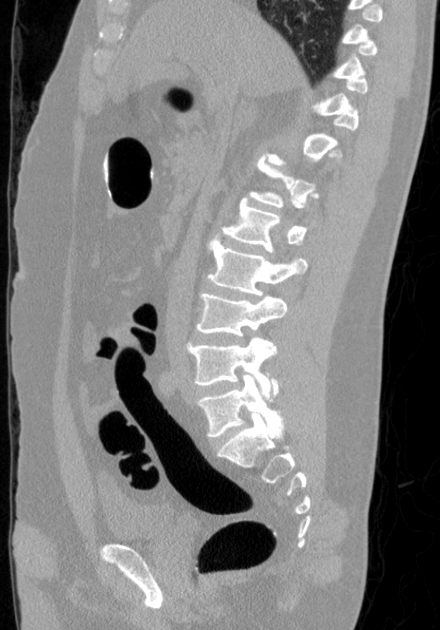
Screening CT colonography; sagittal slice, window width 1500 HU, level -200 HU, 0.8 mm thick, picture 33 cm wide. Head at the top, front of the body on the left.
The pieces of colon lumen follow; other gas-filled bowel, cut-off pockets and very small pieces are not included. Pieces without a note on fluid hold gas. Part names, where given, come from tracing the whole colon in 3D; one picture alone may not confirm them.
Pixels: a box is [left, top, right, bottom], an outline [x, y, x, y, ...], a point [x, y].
Position: prone (face down), as the fluid layers on the anterior side.
The plane lies 2 cm right of the midline. The open lumen of the colon shows in 5 places.
1. Colon: outline [114, 412, 122, 415, 127, 426, 135, 426, 143, 438, 140, 452, 149, 460, 141, 463, 140, 468, 146, 472, 154, 467, 158, 477, 150, 488, 135, 487, 132, 484, 132, 474, 130, 472, 126, 475, 122, 472, 121, 460, 133, 454, 124, 453, 123, 450, 111, 453, 101, 439, 100, 424, 104, 418]; 2.3 cm wide.
2. Colon: [104, 138, 150, 207]; 3.5 cm wide; fluid fills about 5%, tagged (370 HU), up to 5 mm deep, fluid at [104, 153, 110, 184].
3. Colon: outline [129, 348, 141, 357, 141, 376, 166, 414, 188, 436, 204, 462, 248, 495, 249, 507, 228, 513, 209, 512, 176, 489, 154, 443, 120, 395, 116, 366, 122, 352]; 3.0 cm wide.
4. Colon: [171, 91, 190, 109]; 1.2 cm wide.
5. Rectum: [194, 521, 274, 571]; 3.4 cm wide; almost all gas.